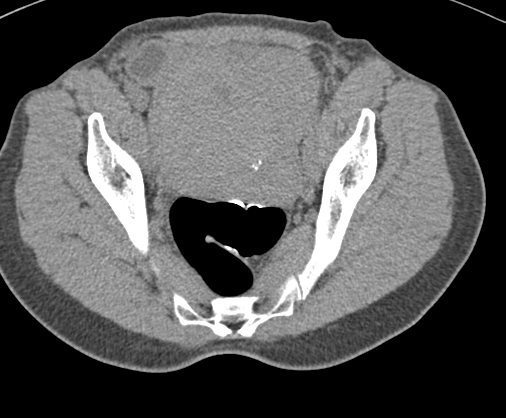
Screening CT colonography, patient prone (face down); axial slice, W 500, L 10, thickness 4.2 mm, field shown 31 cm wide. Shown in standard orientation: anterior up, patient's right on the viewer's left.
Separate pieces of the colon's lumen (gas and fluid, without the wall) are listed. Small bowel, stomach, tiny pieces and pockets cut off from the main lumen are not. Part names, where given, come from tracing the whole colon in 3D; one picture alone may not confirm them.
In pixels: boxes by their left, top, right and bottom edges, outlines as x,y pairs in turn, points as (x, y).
Height: about 9 cm below the top of the iliac crests. One piece of colon lumen.
Colon, near the midline, at outline (182,199,209,205,231,204,243,212,251,207,270,208,282,214,280,233,261,251,245,255,209,231,203,236,206,246,222,250,248,271,249,281,240,291,227,294,214,289,183,252,171,221,173,206): 2.5 cm wide, gas, with bright residue at its wall.